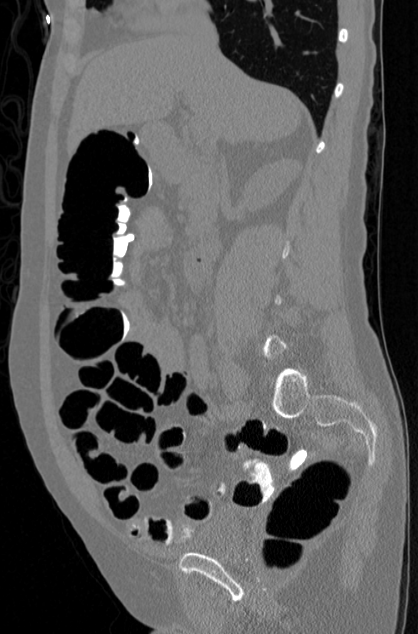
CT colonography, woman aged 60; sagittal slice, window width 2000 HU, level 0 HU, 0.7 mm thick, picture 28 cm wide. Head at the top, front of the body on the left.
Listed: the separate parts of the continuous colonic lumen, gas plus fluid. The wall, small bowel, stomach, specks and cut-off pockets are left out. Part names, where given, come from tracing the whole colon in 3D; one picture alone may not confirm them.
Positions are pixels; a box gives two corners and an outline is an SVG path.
Patient supine (face up): fluid settles along the posterior wall.
The plane lies 4 cm right of the midline. 6 separate pieces of colon lumen.
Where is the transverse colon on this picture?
x1=55 y1=309 x2=69 y2=332, 0.4 cm wide, gas-filled, no fluid; transverse colon running into the hepatic flexure, x1=57 y1=130 x2=147 y2=301, 4.3 cm wide, fluid fills about 10%, tagged (1330 HU), fluid at x1=107 y1=205 x2=133 y2=285; x1=60 y1=307 x2=129 y2=358, 2.8 cm wide, fluid fills about 5%, tagged (1180 HU), up to 6 mm deep, fluid at x1=121 y1=313 x2=129 y2=337.
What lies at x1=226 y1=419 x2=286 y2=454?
Sigmoid colon, 1.4 cm wide, gas, with bright residue at its wall.
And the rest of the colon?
Rectum, x1=263 y1=539 x2=301 y2=566, 1.7 cm wide, no fluid.
Rectum, outline M321 462L338 465L349 481L344 497L332 499L338 507L336 514L324 528L309 537L269 534L266 530L268 516L276 499L292 486V482L300 479L306 469Z, 3.5 cm wide, no fluid.